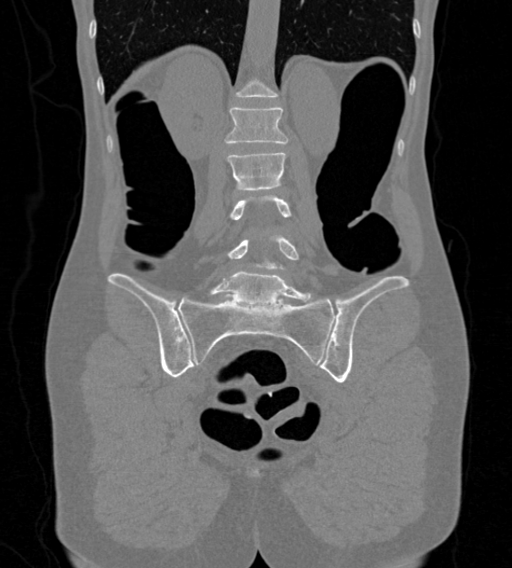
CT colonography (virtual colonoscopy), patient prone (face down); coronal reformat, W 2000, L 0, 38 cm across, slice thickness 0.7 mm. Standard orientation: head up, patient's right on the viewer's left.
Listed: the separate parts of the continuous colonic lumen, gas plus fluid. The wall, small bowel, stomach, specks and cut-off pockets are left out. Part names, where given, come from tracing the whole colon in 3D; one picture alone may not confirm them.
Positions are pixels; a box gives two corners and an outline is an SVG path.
8 separate pieces of colon lumen.
Right colic (hepatic) flexure running into the ascending colon, on the patient's right, at x1=116 y1=92 x2=194 y2=256: 4.6 cm wide, gas only. Upper rectum or lowest sigmoid colon, near the midline, at x1=201 y1=408 x2=261 y2=450: 2.5 cm wide, no fluid. Sigmoid colon, near the midline, at outline M252 350L269 351L278 356L285 370V376L282 381L262 385L248 371L222 381L219 379L222 370L240 356Z: 2.3 cm wide, gas-filled, no fluid. Sigmoid colon, near the midline, at x1=219 y1=390 x2=244 y2=403: 1.0 cm wide, filled with gas. Sigmoid colon, near the midline, at outline M288 387H294L298 390V396L296 400L282 407L268 418H264L256 410V405L264 394H267L271 398L273 396V392Z: 1.4 cm wide, gas only. Rectum, near the midline, at x1=261 y1=451 x2=278 y2=458: 0.6 cm wide, gas-filled, no fluid. Sigmoid colon, on the patient's left, at outline M308 403L315 404L319 412L317 424L309 437L304 440L280 437L275 431L276 429L290 419L302 417L306 412Z: 1.7 cm wide, filled with gas. Descending colon near the left colic (splenic) flexure, on the patient's left, at outline M377 64H384L398 74L404 104L389 160L370 198V206L346 226L356 225L370 213L378 214L392 226L399 254L394 262L368 273L365 265L360 271L351 270L333 256L324 236L316 185L336 147L346 87L358 73Z: 4.6 cm wide, gas-filled, no fluid.